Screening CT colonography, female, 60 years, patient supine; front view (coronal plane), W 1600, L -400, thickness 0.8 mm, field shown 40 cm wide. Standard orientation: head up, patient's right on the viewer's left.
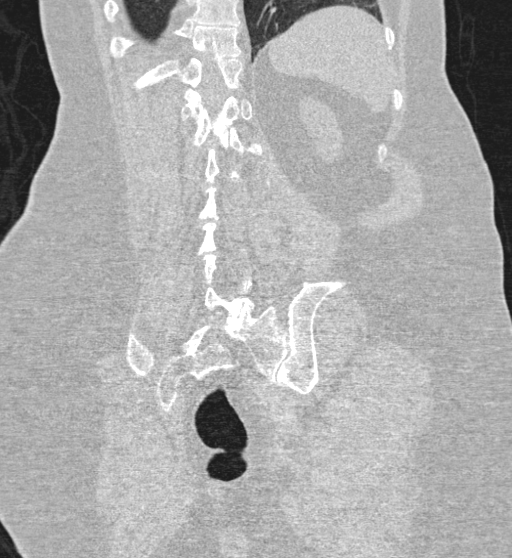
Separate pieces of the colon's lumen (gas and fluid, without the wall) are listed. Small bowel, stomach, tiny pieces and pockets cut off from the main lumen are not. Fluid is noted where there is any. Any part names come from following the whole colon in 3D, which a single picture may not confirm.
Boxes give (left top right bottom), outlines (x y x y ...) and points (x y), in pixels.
Colon lumen: one piece.
| Part | Place | Width |
| --- | --- | --- |
| rectum | outline (217 390 224 393 246 435 245 445 238 452 245 469 228 480 210 475 207 468 211 460 215 455 227 452 223 447 210 446 204 442 195 418 200 405) | 3.2 cm |